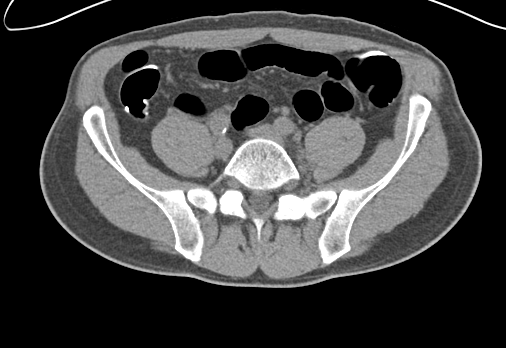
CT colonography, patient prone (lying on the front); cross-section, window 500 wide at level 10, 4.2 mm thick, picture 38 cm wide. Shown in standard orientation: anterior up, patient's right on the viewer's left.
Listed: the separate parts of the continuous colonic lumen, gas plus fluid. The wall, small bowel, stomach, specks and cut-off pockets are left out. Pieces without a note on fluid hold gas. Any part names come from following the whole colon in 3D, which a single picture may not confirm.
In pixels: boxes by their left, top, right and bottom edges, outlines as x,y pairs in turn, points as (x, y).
Level: about 4 cm below the top of the iliac crests. One piece of colon lumen.
1. Sigmoid-descending junction, on the patient's left: outline (373,51,385,53,388,58,397,64,399,71,398,87,390,100,387,100,386,104,383,105,376,104,371,97,379,84,378,82,370,82,364,88,360,88,354,81,356,73,368,59,366,54); 2.1 cm wide; fluid fills about 5%, tagged bright, near 760 HU, up to 6 mm deep, fluid at (l=366, t=51, r=385, b=58).